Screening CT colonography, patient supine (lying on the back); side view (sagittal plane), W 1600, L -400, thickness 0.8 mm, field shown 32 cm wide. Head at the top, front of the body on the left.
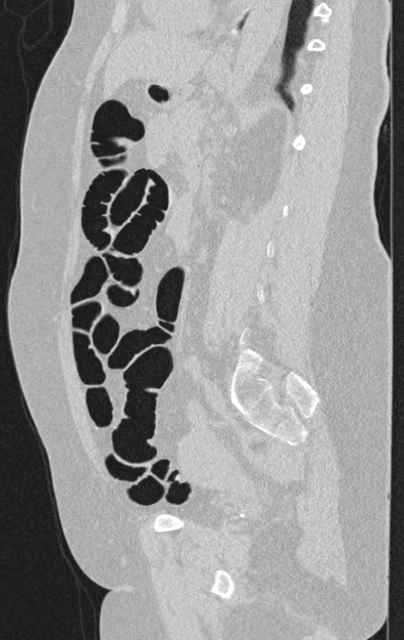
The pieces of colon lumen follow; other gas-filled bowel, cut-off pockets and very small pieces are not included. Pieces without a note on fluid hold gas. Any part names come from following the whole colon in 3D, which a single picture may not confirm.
Pixels: a box is [left, top, right, bottom], an outline [x, y, x, y, ...], a point [x, y].
The plane lies 3 cm left of the midline. The open lumen of the colon shows in 3 places.
Transverse colon at outline [109, 100, 115, 100, 125, 106, 127, 113, 142, 124, 143, 134, 136, 140, 126, 136, 112, 136, 110, 139, 118, 147, 123, 147, 124, 151, 112, 155, 96, 156, 92, 144, 99, 145, 100, 143, 91, 140, 94, 132, 92, 128, 94, 119, 100, 106]: 2.6 cm wide. Transverse colon at [100, 157, 123, 165]: 0.5 cm wide. Sigmoid colon at outline [154, 347, 167, 349, 172, 366, 159, 387, 146, 386, 143, 389, 156, 394, 153, 432, 145, 440, 154, 447, 155, 454, 150, 459, 131, 462, 115, 451, 112, 436, 122, 420, 130, 417, 125, 413, 130, 389, 126, 386, 124, 373, 138, 357]: 2.7 cm wide.